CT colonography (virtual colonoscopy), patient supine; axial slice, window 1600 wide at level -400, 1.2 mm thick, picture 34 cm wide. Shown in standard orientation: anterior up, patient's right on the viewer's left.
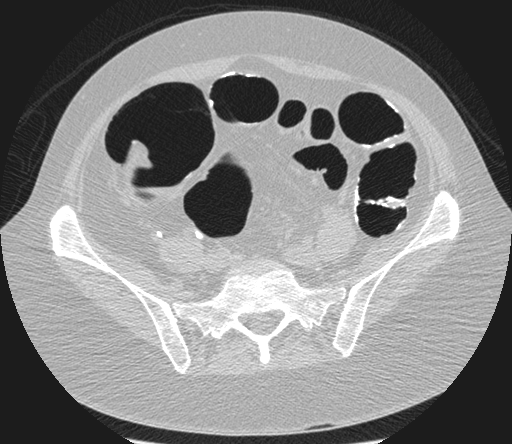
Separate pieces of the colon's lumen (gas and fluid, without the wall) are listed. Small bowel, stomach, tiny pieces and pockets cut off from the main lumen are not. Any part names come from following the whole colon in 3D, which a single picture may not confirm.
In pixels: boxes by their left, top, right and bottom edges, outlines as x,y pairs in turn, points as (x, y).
Height: about 3 cm below the top of the iliac crests. The open lumen of the colon shows in 6 places.
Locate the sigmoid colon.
Near the midline, (l=184, t=163, r=251, b=236), 3.8 cm wide, filled with gas; near the midline, (l=210, t=75, r=277, b=122), 2.9 cm wide, gas-filled; some tagged residue lies along the wall; on the patient's left, (l=339, t=93, r=402, b=143), 3.3 cm wide, gas, with bright residue at its wall.
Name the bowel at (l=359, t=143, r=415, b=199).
Junction of the sigmoid and descending colon, 3.0 cm wide, gas, with bright residue at its wall.
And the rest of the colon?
Cecum, on the patient's right, (l=106, t=83, r=213, b=186), 4.7 cm wide, filled with gas.
Junction of the sigmoid and descending colon, on the patient's left, (l=357, t=201, r=405, b=236), 2.0 cm wide, gas, with bright residue at its wall.